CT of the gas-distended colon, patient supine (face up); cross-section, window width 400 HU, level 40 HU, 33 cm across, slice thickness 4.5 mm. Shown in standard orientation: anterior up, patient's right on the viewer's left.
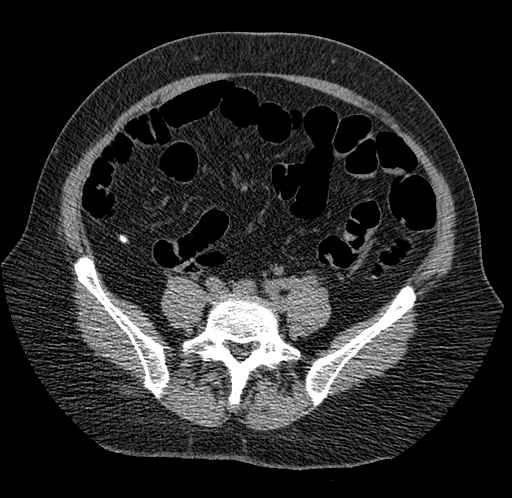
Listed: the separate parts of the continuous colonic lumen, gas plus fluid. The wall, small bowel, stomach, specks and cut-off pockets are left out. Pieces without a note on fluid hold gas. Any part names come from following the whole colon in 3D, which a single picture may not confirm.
In pixels: boxes by their left, top, right and bottom edges, outlines as x,y pairs in turn, points as (x, y).
The slice lies about 2 cm below the top of the iliac crests. Colon lumen: one piece.
Colonic loop, on the patient's left, at (l=391, t=176, r=433, b=228): 2.5 cm wide.
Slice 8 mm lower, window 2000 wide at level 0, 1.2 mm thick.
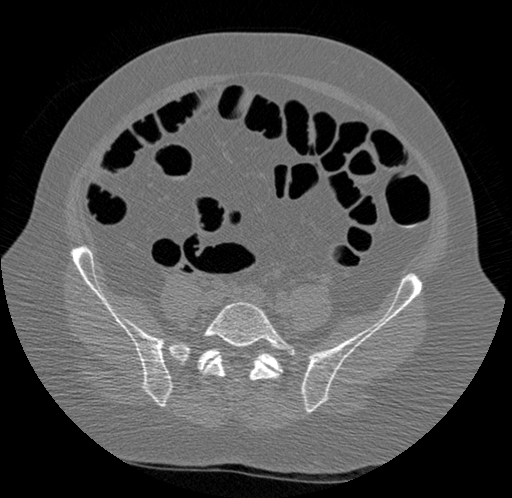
Colon lumen: one piece.
Colonic loop, on the patient's left, at (l=386, t=175, r=429, b=223): 2.7 cm wide.
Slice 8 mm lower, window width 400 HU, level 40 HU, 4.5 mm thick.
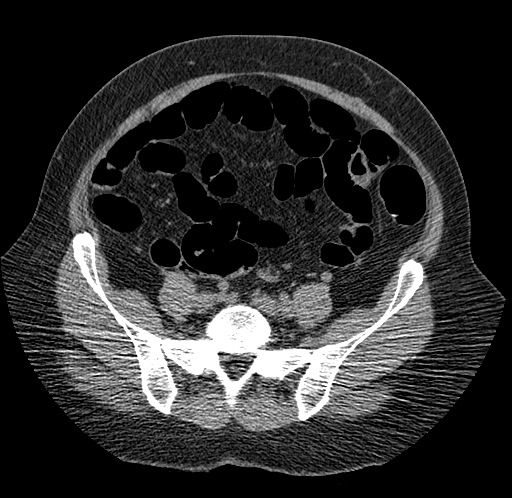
Colon lumen: one piece.
Colonic loop, on the patient's left, at (l=381, t=167, r=423, b=222): 2.6 cm wide.